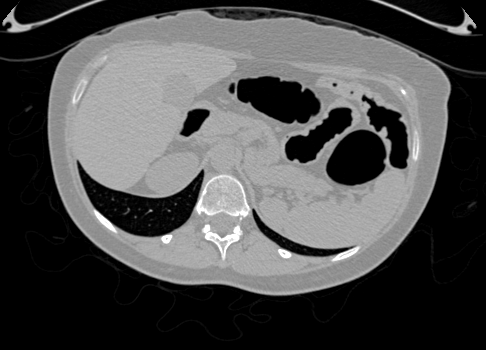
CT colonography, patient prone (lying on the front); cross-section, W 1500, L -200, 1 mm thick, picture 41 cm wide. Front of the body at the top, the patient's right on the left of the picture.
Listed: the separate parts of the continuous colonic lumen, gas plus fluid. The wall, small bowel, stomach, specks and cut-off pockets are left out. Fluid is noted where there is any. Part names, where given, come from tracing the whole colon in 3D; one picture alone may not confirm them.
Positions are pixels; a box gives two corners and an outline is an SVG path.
Level: about 15 cm above the iliac crests. 2 separate pieces of colon lumen.
| Part | Side | Place | Width |
| --- | --- | --- | --- |
| loop of colon | on the patient's left | x1=238 y1=77 x2=319 y2=122 | 3.2 cm |
| loop of colon | on the patient's left | x1=327 y1=130 x2=385 y2=184 | 4.1 cm |